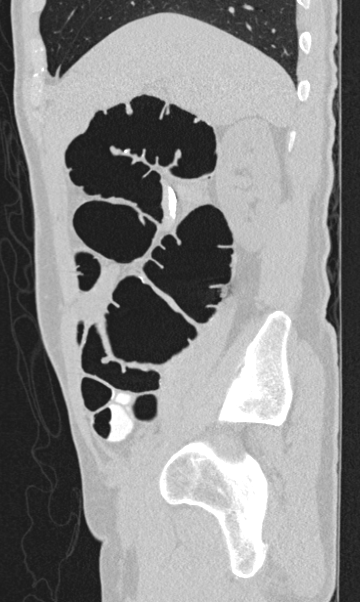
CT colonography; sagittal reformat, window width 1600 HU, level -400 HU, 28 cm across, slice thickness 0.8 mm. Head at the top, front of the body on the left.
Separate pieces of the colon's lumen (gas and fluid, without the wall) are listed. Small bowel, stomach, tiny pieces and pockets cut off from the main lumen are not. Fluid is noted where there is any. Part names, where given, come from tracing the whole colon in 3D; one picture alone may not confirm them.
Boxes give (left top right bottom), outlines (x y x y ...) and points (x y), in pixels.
Position: supine, as the fluid layers on the back side.
The plane lies 7 cm right of the midline. The open lumen of the colon shows in 5 places.
Transverse colon running into the hepatic flexure at outline (142 95 164 102 159 120 173 104 195 116 194 124 211 127 218 143 213 169 195 177 171 171 182 157 179 147 166 165 157 155 150 163 145 147 139 156 130 147 108 147 113 156 130 158 131 165 147 166 142 179 154 171 171 187 175 217 160 222 129 199 88 194 71 179 73 169 66 164 69 145 96 113 107 115 123 103 130 116 130 102): 3.3 cm wide, fluid fills about 5%, tagged (630 HU), up to 12 mm deep, fluid at (160 181 175 218). Transverse colon at (73 201 155 262): 4.1 cm wide. Cecum at (106 276 196 362): 5.1 cm wide. Sigmoid colon at (134 395 155 419): 1.7 cm wide. Ascending colon near the cecum at outline (206 205 222 214 231 234 231 244 216 247 231 249 238 259 228 263 230 274 226 283 208 285 209 289 219 289 216 291 221 298 216 303 207 303 204 307 214 308 213 312 205 321 197 321 155 285 144 266 150 260 162 269 164 265 152 257 153 250 166 249 161 242 168 234 180 246 179 224 192 211): 4.0 cm wide, a little fluid, up to 7 mm deep, fluid at (230 254 238 261).